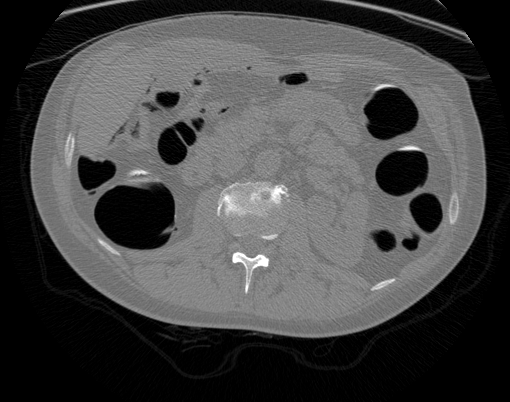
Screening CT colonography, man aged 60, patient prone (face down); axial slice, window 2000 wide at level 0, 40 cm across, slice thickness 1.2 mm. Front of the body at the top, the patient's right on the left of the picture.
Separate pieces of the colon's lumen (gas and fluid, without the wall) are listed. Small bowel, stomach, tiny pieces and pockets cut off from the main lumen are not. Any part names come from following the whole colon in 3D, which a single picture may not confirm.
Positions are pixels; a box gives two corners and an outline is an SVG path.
The slice lies about 7 cm above the top of the iliac crests. Colon lumen: 9 pieces.
1. Ascending colon near the hepatic flexure, on the patient's right: x1=95 y1=177 x2=173 y2=248; 4.6 cm wide; under 5% fluid, up to 8 mm deep, fluid at x1=124 y1=177 x2=137 y2=186.
2. Ascending colon near the hepatic flexure, on the patient's right: x1=128 y1=168 x2=159 y2=181; 0.6 cm wide; fluid-filled, almost no gas, contrast-tagged, about 320 HU.
3. Transverse colon near the hepatic flexure, on the patient's right: x1=158 y1=128 x2=186 y2=164; 1.9 cm wide; gas only.
4. Transverse colon, on the patient's right: outline M179 122L184 123L192 130L195 136L192 143L188 144L180 132L175 128L176 127L174 125L178 124Z; 0.9 cm wide; filled with gas.
5. Transverse colon, on the patient's left: x1=364 y1=84 x2=417 y2=139; 3.5 cm wide; about 5% fluid, tagged (500 HU), up to 6 mm deep, fluid at x1=374 y1=84 x2=396 y2=91.
6. Descending colon, on the patient's left: x1=375 y1=231 x2=394 y2=250; 1.3 cm wide; gas-filled, no fluid.
7. Transverse colon, on the patient's left: x1=376 y1=151 x2=427 y2=195; 3.2 cm wide; gas, with bright residue at its wall.
8. Descending colon, on the patient's left: x1=402 y1=236 x2=417 y2=249; 0.7 cm wide; gas only.
9. Descending colon, on the patient's left: x1=410 y1=194 x2=441 y2=231; 2.2 cm wide; gas only.